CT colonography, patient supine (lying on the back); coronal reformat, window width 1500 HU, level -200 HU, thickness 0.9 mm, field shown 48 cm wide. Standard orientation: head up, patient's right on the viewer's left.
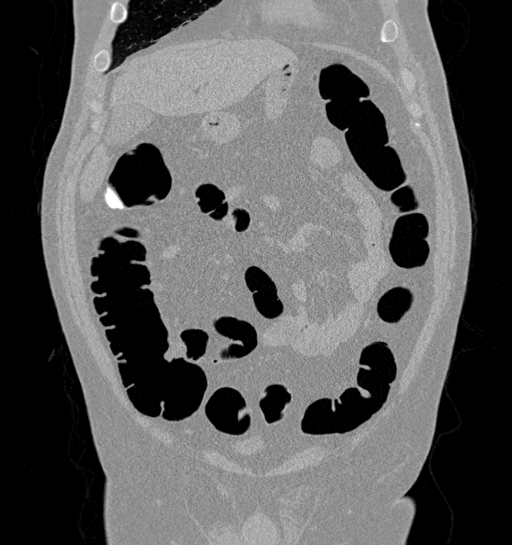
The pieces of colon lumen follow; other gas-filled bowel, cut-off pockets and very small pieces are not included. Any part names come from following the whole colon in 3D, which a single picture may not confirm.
Positions are pixels; a box gives two corners and an outline is an SVG path.
10 separate pieces of colon lumen.
1. Stretch from the ascending colon to the cecum, on the patient's right: outline M106 238L143 246L144 259L129 263L148 271L149 283L139 287L152 293L167 333L162 356L169 363L182 358L204 374L197 408L181 419L163 416V400L159 414H144L128 395L135 384L123 383L119 363L127 360L118 359L122 351L113 353L106 334L116 326L100 321L108 312L99 314L94 303L107 293L91 286L99 279L92 274L93 258L105 252L99 248Z; 4.7 cm wide; gas-filled, no fluid.
2. Right colic (hepatic) flexure, on the patient's right: x1=109 y1=143 x2=170 y2=205; 4.2 cm wide; gas-filled; some tagged residue lies along the wall.
3. Ascending colon, on the patient's right: x1=117 y1=228 x2=136 y2=236; 0.7 cm wide; no fluid.
4. Sigmoid colon, on the patient's right: x1=205 y1=388 x2=249 y2=434; 3.0 cm wide; gas only.
5. Sigmoid colon, near the midline: outline M275 385L282 386L289 394L290 398L283 404V407L279 412V418L269 422L267 421L264 412L260 406V402L267 395L268 392L266 389L269 386Z; 1.9 cm wide; gas-filled, no fluid.
6. Sigmoid colon near the descending colon, on the patient's left: outline M378 342L386 344L395 364L394 378L387 384L389 387L381 406L348 431H303L302 420L306 410L319 399H330L334 413L335 400L341 404V395L350 388H356L361 397L371 396L358 384L357 377L360 368H372L360 363L363 350Z; 2.8 cm wide; gas only.
7. Descending colon running into the splenic flexure, on the patient's left: outline M333 65L346 67L360 79L368 95H361L358 101H370L382 114L387 136L383 146L393 149L404 176L396 187L387 190L373 182L351 152L345 135L349 128L340 129L328 118L326 104L332 100L321 95L319 83L321 71Z; 3.6 cm wide; gas only.
8. Sigmoid-descending junction, on the patient's left: x1=378 y1=287 x2=411 y2=321; 2.5 cm wide; no fluid.
9. Descending colon, on the patient's left: x1=390 y1=213 x2=428 y2=267; 3.3 cm wide; gas-filled, no fluid.
10. Descending colon, on the patient's left: outline M406 186L411 190L413 200L416 204L412 209L407 211H401L400 208L402 206L395 204L391 197L392 194L398 189Z; 1.7 cm wide; no fluid.